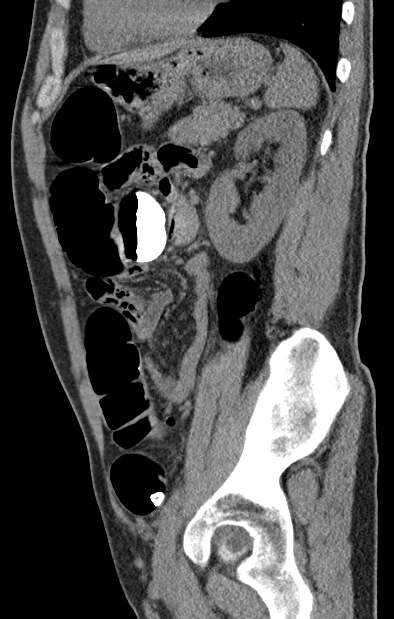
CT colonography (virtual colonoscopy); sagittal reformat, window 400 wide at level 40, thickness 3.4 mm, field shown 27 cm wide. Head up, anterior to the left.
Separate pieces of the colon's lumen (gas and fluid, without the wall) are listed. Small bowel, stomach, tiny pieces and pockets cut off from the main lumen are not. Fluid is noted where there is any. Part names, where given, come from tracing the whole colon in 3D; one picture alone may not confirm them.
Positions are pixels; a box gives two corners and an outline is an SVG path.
Position: supine (lying on the back), as the fluid layers on the posterior side.
The plane lies 6 cm left of the midline. Colon lumen: 9 pieces.
Transverse colon at x1=51 y1=170 x2=118 y2=274: 3.4 cm wide. Transverse colon at x1=53 y1=88 x2=118 y2=160: 3.7 cm wide. Sigmoid colon at x1=87 y1=311 x2=137 y2=391: 3.0 cm wide. Sigmoid colon at outline M132 385H140L142 401L145 404L144 408L126 421L112 428L108 423L101 401L113 393Z: 2.0 cm wide. Sigmoid colon at x1=112 y1=456 x2=162 y2=512: 2.8 cm wide, gas-filled; some tagged residue lies along the wall. Sigmoid colon at outline M142 422L147 423L146 431L137 441L130 445H124L116 441L115 435L117 432Z: 1.1 cm wide. Transverse colon at x1=120 y1=193 x2=165 y2=260: 2.9 cm wide, fluid fills about 70%, tagged bright, near 1060 HU, up to 23 mm deep, fluid at x1=133 y1=193 x2=165 y2=260. Descending colon at x1=220 y1=275 x2=255 y2=315: 2.3 cm wide. Sigmoid-descending junction at x1=223 y1=319 x2=237 y2=333: 0.8 cm wide.